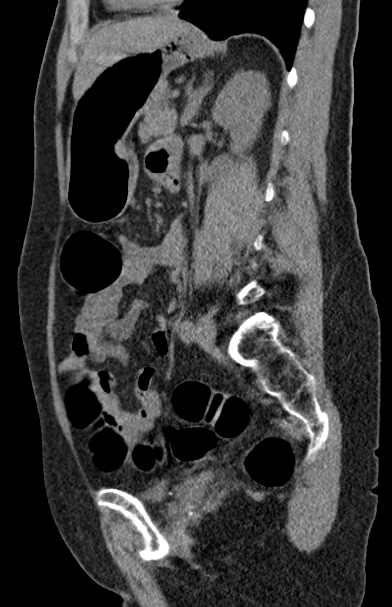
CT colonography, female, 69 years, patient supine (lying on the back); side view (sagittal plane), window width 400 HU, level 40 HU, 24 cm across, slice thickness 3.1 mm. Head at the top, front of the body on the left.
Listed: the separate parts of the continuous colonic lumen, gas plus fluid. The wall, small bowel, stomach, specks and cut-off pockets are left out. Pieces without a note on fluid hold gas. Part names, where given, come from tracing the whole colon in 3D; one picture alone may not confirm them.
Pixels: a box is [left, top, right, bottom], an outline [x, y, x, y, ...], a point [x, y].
The plane lies 3 cm left of the midline. 8 separate pieces of colon lumen.
Transverse colon at [62, 233, 120, 291]: 3.1 cm wide. Cecum at [69, 391, 96, 423]: 1.6 cm wide. Cecum at [98, 435, 119, 465]: 1.2 cm wide. Sigmoid colon at [137, 449, 152, 468]: 0.9 cm wide. Sigmoid colon at [168, 429, 213, 459]: 1.8 cm wide. Sigmoid colon at [174, 383, 207, 419]: 2.0 cm wide. Sigmoid colon at [218, 398, 247, 436]: 1.5 cm wide. Rectum near the sigmoid colon at [249, 442, 290, 483]: 2.4 cm wide.